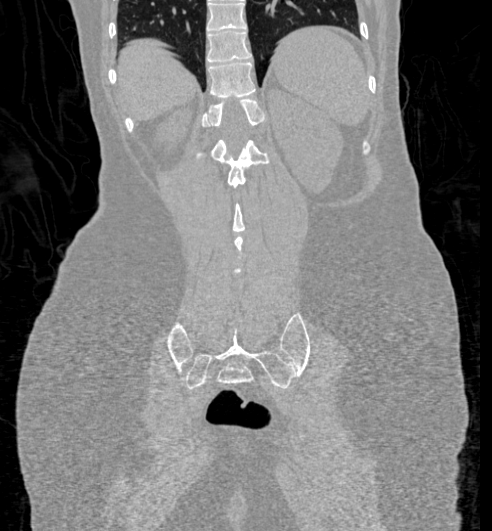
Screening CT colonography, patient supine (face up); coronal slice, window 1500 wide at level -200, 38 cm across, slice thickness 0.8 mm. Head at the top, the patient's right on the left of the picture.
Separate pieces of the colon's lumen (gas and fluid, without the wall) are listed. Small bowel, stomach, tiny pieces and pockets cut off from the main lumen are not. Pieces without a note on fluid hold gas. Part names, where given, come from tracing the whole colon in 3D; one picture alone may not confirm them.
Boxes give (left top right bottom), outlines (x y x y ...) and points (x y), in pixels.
The open lumen of the colon shows in one place.
1. Rectum near the sigmoid colon, near the midline: (206 391 269 428); 2.3 cm wide.